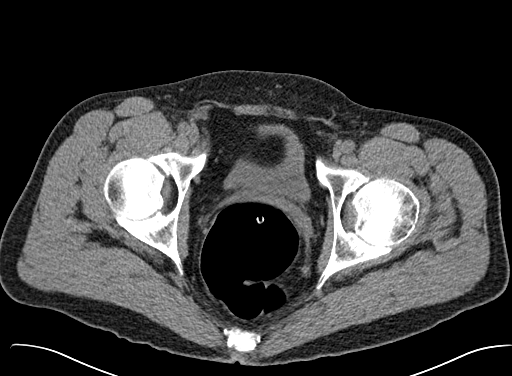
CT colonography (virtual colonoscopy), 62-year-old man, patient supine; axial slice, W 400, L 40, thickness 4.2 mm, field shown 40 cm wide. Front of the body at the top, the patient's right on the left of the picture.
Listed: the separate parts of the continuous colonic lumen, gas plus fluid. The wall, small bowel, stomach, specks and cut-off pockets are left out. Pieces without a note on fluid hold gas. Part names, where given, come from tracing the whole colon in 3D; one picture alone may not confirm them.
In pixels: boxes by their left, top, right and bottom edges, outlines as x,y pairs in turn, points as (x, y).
Level: about 15 cm below the iliac crests. One piece of colon lumen.
1. Rectum, across the midline: (l=202, t=206, r=296, b=316); 5.5 cm wide.